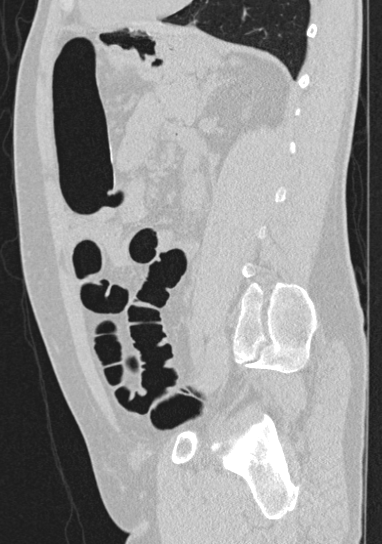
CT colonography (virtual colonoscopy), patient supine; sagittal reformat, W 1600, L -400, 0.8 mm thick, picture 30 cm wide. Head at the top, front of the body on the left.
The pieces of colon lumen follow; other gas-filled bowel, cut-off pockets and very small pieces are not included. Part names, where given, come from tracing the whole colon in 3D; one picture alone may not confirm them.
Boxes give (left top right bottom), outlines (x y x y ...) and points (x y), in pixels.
The plane lies 4 cm left of the midline. 7 separate pieces of colon lumen.
1. Colonic loop: (53 38 122 213); 4.1 cm wide; gas-filled; some tagged residue lies along the wall.
2. Colonic loop: (95 322 120 365); 1.8 cm wide; gas-filled, no fluid.
3. Colonic loop: (105 365 121 384); 1.1 cm wide; filled with gas.
4. Colonic loop: outline (148 323 161 326 165 336 156 346 168 344 172 354 163 362 162 367 171 369 176 378 173 384 166 386 164 391 154 397 146 412 139 413 123 406 115 392 120 387 128 390 128 402 134 399 136 392 140 396 147 393 147 389 142 385 142 373 146 369 142 366 146 362 142 360 141 351 134 345 136 341 131 336 130 327); 2.1 cm wide; gas only.
5. Colonic loop: (128 305 160 321); 1.2 cm wide; gas only.
6. Colonic loop: outline (174 249 183 253 186 264 184 272 178 281 172 287 166 286 164 288 168 293 164 304 157 306 139 299 137 294 148 280 150 265 161 260 161 253); 2.1 cm wide; gas-filled, no fluid.
7. Colonic loop: (151 394 201 428); 2.1 cm wide; no fluid.